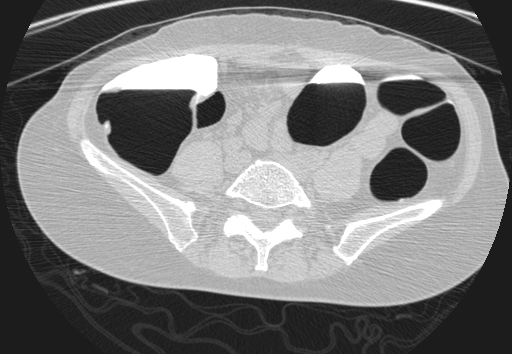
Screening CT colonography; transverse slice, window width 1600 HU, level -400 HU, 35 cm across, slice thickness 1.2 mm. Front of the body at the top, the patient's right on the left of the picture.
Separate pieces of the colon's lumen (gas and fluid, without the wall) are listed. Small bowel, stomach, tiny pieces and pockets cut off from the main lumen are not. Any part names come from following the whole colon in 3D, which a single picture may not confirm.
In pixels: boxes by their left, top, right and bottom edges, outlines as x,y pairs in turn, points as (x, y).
Position: prone, as the fluid layers on the front side.
Height: about 2 cm below the top of the iliac crests. The open lumen of the colon shows in 5 places.
Cecum near the ascending colon, on the patient's right, at (l=97, t=54, r=199, b=174): 5.4 cm wide, 30% of it is fluid, contrast-tagged, about 890 HU, up to 28 mm deep, fluid at (l=101, t=54, r=199, b=94). Transverse colon, on the patient's left, at (l=288, t=68, r=365, b=145): 4.2 cm wide, 10% of it is fluid, contrast-tagged, about 2330 HU, up to 12 mm deep, fluid at (l=311, t=68, r=362, b=85). Sigmoid-descending junction, on the patient's left, at (l=370, t=148, r=426, b=199): 3.1 cm wide, filled with gas. Transverse colon, on the patient's left, at (l=378, t=76, r=444, b=114): 2.5 cm wide, fluid fills about 10%, contrast-tagged, about 420 HU, up to 4 mm deep, fluid at (l=384, t=76, r=420, b=81). Transverse colon, on the patient's left, at (l=402, t=104, r=459, b=159): 3.1 cm wide, gas-filled, no fluid.